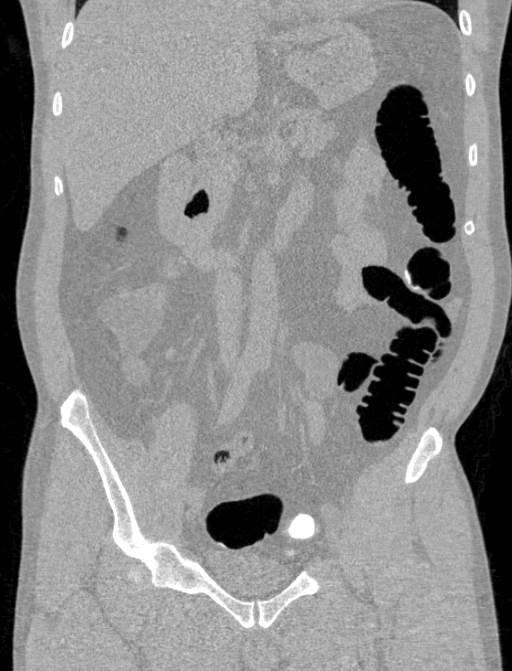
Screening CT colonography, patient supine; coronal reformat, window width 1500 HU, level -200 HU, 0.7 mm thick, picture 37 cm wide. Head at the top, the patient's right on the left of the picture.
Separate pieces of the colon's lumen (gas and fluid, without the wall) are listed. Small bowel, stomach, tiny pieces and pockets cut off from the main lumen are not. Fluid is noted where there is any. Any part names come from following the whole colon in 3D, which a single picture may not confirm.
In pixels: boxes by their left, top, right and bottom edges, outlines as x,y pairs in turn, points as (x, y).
Colon lumen: 5 pieces.
1. Sigmoid colon, near the midline: (l=207, t=494, r=281, b=547); 3.3 cm wide.
2. Sigmoid colon, near the midline: (l=286, t=513, r=316, b=538); 1.6 cm wide; filled with fluid, tagged bright, near 740 HU.
3. Descending colon near the sigmoid colon, on the patient's left: outline (406,328,430,329,436,337,434,347,431,351,421,350,428,355,423,363,406,359,422,371,420,374,405,373,418,381,415,387,403,387,414,393,408,404,397,404,405,409,404,412,390,412,403,419,402,422,397,418,391,420,396,431,387,438,367,439,357,408,369,405,363,398,373,394,369,391,371,382,381,380,374,371,385,364,382,356,399,354,391,349,391,345,399,338,398,332); 2.3 cm wide.
4. Descending colon near the splenic flexure, on the patient's left: outline (401,86,418,90,426,108,426,114,419,117,428,119,425,126,431,128,438,152,437,176,447,185,453,209,454,233,445,241,434,241,425,234,424,225,413,213,417,205,408,200,412,192,405,184,400,186,393,176,376,135,376,127,382,124,377,122,382,103,391,90); 3.8 cm wide.
5. Descending colon, on the patient's left: (l=408, t=248, r=449, b=298); 2.4 cm wide; gas, with bright residue at its wall.